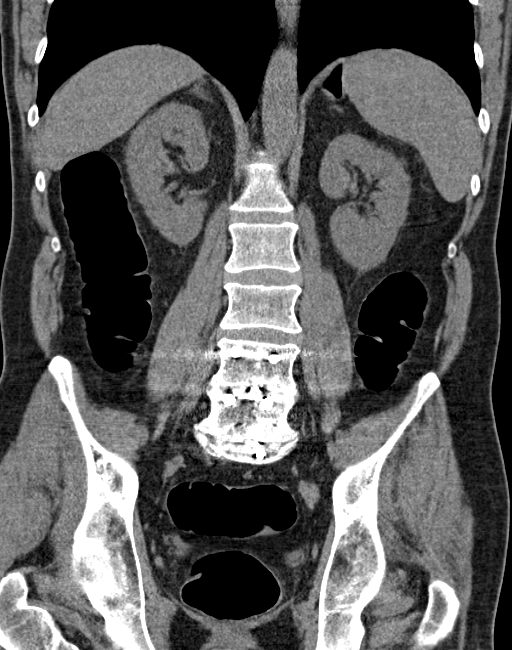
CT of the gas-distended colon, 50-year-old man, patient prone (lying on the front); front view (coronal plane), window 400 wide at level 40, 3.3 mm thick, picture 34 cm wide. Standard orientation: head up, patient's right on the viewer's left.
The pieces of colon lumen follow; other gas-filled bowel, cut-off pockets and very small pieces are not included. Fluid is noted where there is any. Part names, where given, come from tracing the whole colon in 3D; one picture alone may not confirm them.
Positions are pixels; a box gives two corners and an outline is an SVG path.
Colon lumen: 4 pieces.
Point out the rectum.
Near the midline, x1=183 y1=553 x2=278 y2=617, 4.2 cm wide.
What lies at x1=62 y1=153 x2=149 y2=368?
Right colic (hepatic) flexure running into the ascending colon, 4.0 cm wide.
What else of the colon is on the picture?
Sigmoid colon near the rectum, on the patient's right, x1=169 y1=484 x2=295 y2=535, 3.0 cm wide.
Descending colon near the sigmoid colon, on the patient's left, outline M405 273L423 290L421 319L417 326H412L404 317L398 318L397 325L412 332V338L388 382L381 387H371L357 365L356 360L361 357L356 353L357 341L364 337L383 346L386 341L380 334L363 331L359 325L361 312L369 295L387 278Z, 2.7 cm wide.